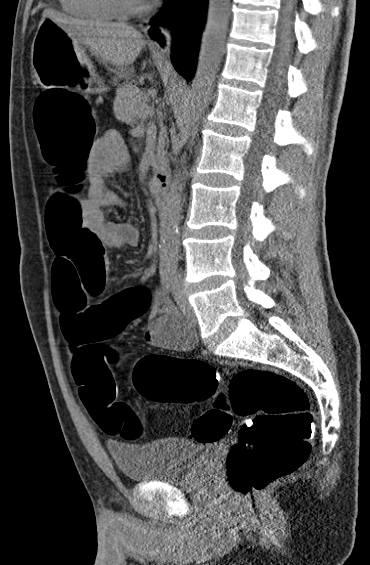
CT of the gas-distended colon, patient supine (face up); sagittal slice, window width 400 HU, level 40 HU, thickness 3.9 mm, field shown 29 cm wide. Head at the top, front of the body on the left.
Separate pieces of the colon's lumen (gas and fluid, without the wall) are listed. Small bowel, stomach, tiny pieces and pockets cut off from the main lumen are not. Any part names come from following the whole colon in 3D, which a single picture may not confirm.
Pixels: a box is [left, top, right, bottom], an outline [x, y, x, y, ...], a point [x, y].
The plane lies in the midline. Colon lumen: 10 pieces.
| Part | Place | Width | Content |
| --- | --- | --- | --- |
| transverse colon | [34, 89, 94, 164] | 4.1 cm | gas-filled, no fluid |
| transverse colon | [57, 166, 81, 172] | 0.4 cm | gas only |
| transverse colon | [60, 174, 80, 184] | 0.7 cm | filled with gas |
| sigmoid colon | outline [86, 346, 99, 346, 106, 350, 101, 357, 114, 384, 114, 397, 103, 408, 109, 409, 115, 403, 126, 407, 115, 433, 106, 432, 98, 424, 80, 396, 79, 389, 88, 386, 89, 383, 77, 382, 72, 364, 75, 355] | 2.5 cm | no fluid |
| sigmoid colon | outline [129, 411, 138, 427, 137, 433, 133, 436, 127, 436, 123, 433, 128, 419] | 1.1 cm | gas only |
| sigmoid colon | [133, 356, 216, 401] | 3.5 cm | gas only |
| sigmoid colon | [192, 411, 230, 441] | 2.1 cm | gas only |
| rectum | outline [243, 427, 244, 443, 242, 445, 245, 451, 246, 485, 242, 490, 239, 490, 235, 488, 230, 481, 228, 465, 232, 449, 241, 441, 239, 437, 241, 429] | 1.4 cm | gas-filled; some tagged residue lies along the wall |
| upper rectum or lowest sigmoid colon | [230, 371, 307, 414] | 3.0 cm | filled with gas |
| rectum | [252, 415, 314, 487] | 3.7 cm | under 5% fluid, tagged bright, near 800 HU, up to 4 mm deep, fluid at [310, 425, 314, 434] |